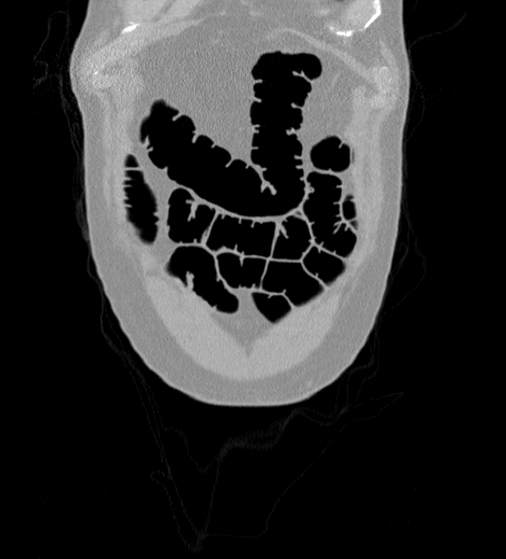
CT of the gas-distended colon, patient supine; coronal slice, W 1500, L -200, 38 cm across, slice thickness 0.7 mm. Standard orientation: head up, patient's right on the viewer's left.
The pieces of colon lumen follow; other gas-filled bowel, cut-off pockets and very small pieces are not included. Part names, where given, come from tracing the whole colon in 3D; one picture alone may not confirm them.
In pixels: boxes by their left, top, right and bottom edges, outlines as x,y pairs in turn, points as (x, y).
2 separate pieces of colon lumen.
| Part | Side | Place | Width | Content |
| --- | --- | --- | --- | --- |
| transverse colon | on the patient's right | outline (127,171,139,171,141,173,142,181,147,186,154,200,155,210,152,214,157,219,153,223,156,229,152,240,144,239,141,236,142,230,129,218,129,208,133,206,126,203,129,197,125,188,132,185,126,183,126,181,130,181,132,178,128,175) | 1.7 cm | gas-filled, no fluid |
| transverse colon | across the midline | outline (277,52,309,54,320,65,311,79,302,69,291,71,310,86,301,106,290,103,300,110,299,127,284,130,301,145,293,158,301,160,294,167,302,169,303,195,283,213,240,214,170,178,168,166,157,166,149,156,154,148,148,148,148,135,141,138,141,129,154,104,162,102,177,111,173,122,190,118,192,143,208,138,211,149,229,154,226,168,241,160,257,173,259,191,267,187,275,195,263,175,267,168,251,157,260,131,251,108,262,101,254,85,263,82,252,70,261,56) | 3.4 cm | no fluid |